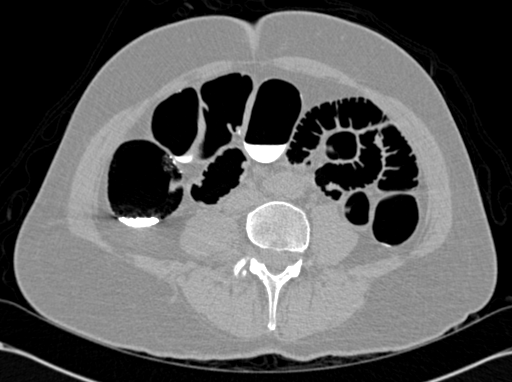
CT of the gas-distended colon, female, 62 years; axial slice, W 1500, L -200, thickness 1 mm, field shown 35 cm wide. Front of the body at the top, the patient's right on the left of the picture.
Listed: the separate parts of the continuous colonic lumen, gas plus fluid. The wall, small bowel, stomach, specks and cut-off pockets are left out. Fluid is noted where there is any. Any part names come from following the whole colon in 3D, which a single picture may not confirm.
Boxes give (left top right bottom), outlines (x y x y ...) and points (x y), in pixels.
Patient supine (lying on the back): fluid settles along the back wall.
The slice lies at the top of the iliac crests. 5 separate pieces of colon lumen.
1. Ascending colon, on the patient's right: (108 140 182 226); 4.1 cm wide; 10% of it is fluid, tagged bright, near 1810 HU, up to 12 mm deep, fluid at (118 209 164 226).
2. Transverse colon, on the patient's right: (152 88 197 162); 3.0 cm wide; 5% of it is fluid, contrast-tagged, about 720 HU, up to 10 mm deep, fluid at (175 148 192 162).
3. Transverse colon, on the patient's right: outline (234 73 241 77 248 76 251 81 251 90 244 103 241 123 237 124 234 130 232 124 227 122 225 125 230 133 228 142 220 145 211 155 203 157 207 130 204 109 208 112 209 107 202 98 201 88 207 82); 2.7 cm wide.
4. Transverse colon, near the midline: (244 79 300 162); 3.1 cm wide; 20% of it is fluid, tagged bright, near 980 HU, up to 15 mm deep, fluid at (244 141 285 162).
5. Descending colon, on the patient's left: (373 195 417 244); 2.8 cm wide.